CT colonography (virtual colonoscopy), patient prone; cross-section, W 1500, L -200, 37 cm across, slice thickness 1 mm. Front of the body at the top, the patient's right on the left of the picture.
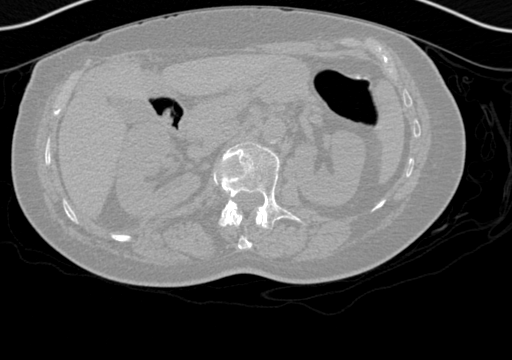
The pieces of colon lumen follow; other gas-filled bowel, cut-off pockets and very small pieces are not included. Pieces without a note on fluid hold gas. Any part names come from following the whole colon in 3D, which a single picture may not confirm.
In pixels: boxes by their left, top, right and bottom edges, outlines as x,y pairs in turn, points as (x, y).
Level: about 10 cm above the top of the iliac crests. One piece of colon lumen.
1. Splenic flexure, on the patient's left: outline (327,70,352,80,355,75,365,77,360,77,359,80,366,81,368,84,366,88,375,111,374,123,356,121,337,113,329,106,314,82,319,73); 2.7 cm wide.
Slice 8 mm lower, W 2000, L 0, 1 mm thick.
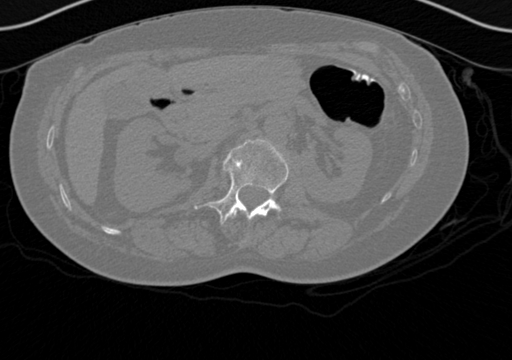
One piece of colon lumen.
1. Splenic flexure, on the patient's left: (l=310, t=66, r=383, b=126); 3.0 cm wide; 5% of it is fluid, contrast-tagged, about 400 HU, up to 9 mm deep, fluid at (l=354, t=73, r=376, b=85).
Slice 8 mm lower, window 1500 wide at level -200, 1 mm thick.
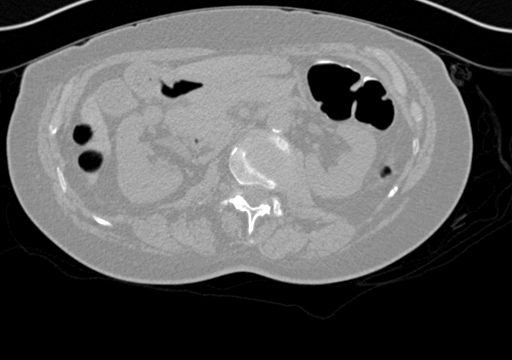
Colon lumen: 3 pieces.
1. Hepatic flexure, on the patient's right: (l=74, t=126, r=90, b=143); 1.1 cm wide.
2. Hepatic flexure, on the patient's right: (l=79, t=152, r=100, b=170); 1.1 cm wide.
3. Splenic flexure, on the patient's left: outline (319,60,331,60,335,65,357,73,358,79,349,86,351,92,364,86,364,77,375,78,385,91,380,99,391,102,393,114,390,123,382,129,359,120,355,115,356,99,351,103,349,116,343,119,332,118,322,110,323,102,314,97,308,79,310,69); 2.8 cm wide; 5% of it is fluid, tagged (300 HU), up to 4 mm deep, fluid at (l=316, t=60, r=334, b=65) and (l=363, t=77, r=373, b=82).